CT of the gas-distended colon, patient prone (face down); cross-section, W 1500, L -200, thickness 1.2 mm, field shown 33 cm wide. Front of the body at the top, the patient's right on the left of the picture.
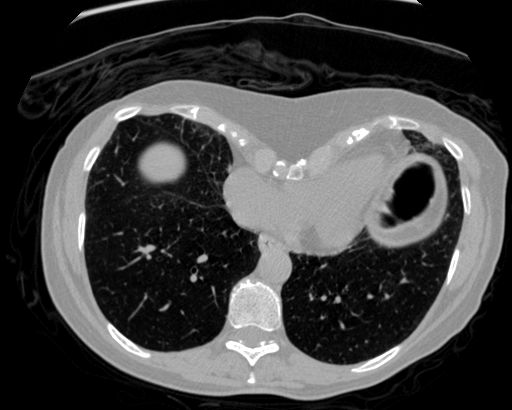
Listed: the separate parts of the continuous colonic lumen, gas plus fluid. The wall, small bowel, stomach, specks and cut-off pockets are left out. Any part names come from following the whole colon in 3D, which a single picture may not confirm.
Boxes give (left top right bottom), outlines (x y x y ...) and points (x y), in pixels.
Height: about 20 cm above the top of the iliac crests. One piece of colon lumen.
1. Colon, on the patient's left: (392 165 433 219); 2.3 cm wide; gas-filled, no fluid.